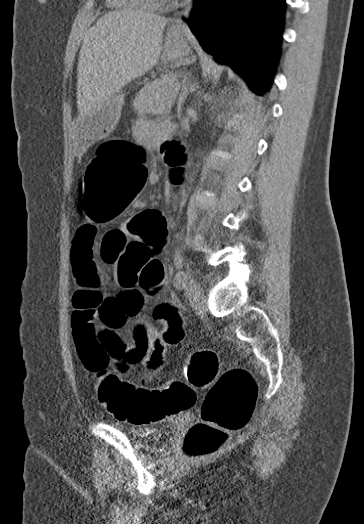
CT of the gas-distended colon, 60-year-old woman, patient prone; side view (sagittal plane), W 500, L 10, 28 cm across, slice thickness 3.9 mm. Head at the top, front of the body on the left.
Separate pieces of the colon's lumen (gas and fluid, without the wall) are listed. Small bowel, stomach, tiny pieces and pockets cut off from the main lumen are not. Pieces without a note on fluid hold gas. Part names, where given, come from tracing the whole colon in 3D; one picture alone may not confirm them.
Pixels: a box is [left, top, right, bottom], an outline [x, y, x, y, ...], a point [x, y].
The plane lies 3 cm left of the midline. The open lumen of the colon shows in 5 places.
Transverse colon at [84, 141, 146, 220]: 3.8 cm wide. Sigmoid colon at outline [111, 376, 119, 383, 132, 386, 134, 392, 139, 389, 149, 394, 154, 391, 162, 394, 173, 384, 179, 383, 193, 392, 194, 401, 185, 408, 165, 412, 161, 418, 149, 419, 148, 422, 131, 422, 128, 416, 119, 419, 115, 412, 109, 409, 108, 401, 99, 397, 100, 386]: 2.4 cm wide. Rectum at [185, 425, 225, 452]: 2.0 cm wide. Sigmoid colon at [188, 352, 216, 385]: 1.9 cm wide. Rectum at [202, 370, 255, 428]: 3.5 cm wide.